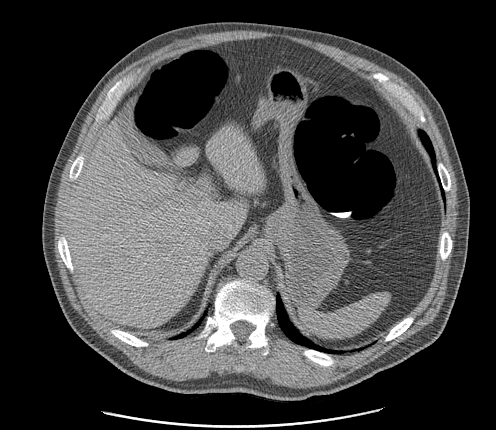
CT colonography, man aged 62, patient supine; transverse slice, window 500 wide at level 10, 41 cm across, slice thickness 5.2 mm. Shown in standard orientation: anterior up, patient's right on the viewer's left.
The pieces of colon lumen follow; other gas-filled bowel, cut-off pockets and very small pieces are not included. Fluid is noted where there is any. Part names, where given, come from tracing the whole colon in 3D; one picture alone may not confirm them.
Boxes give (left top right bottom), outlines (x y x y ...) and points (x y), in pixels.
The slice lies about 18 cm above the top of the iliac crests. The open lumen of the colon shows in 2 places.
1. Hepatic flexure, on the patient's right: outline (198 51 217 56 225 70 223 83 216 93 211 93 212 100 206 111 190 127 164 119 174 131 170 134 156 136 146 131 139 123 137 109 154 75 172 62); 5.0 cm wide.
2. Left colic (splenic) flexure running into the transverse colon, on the patient's left: (295 98 394 217); 4.3 cm wide; gas-filled; some tagged residue lies along the wall.